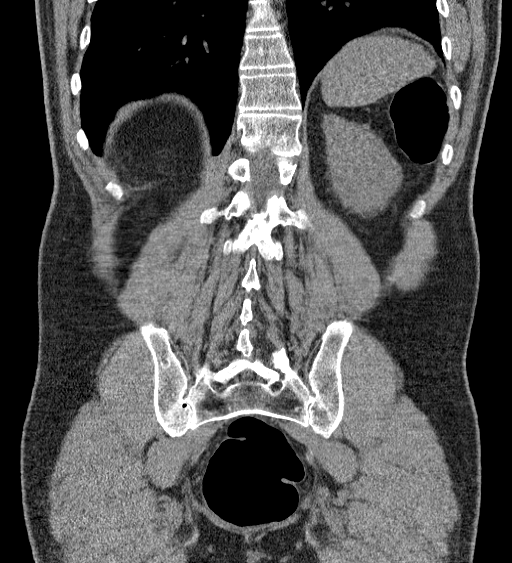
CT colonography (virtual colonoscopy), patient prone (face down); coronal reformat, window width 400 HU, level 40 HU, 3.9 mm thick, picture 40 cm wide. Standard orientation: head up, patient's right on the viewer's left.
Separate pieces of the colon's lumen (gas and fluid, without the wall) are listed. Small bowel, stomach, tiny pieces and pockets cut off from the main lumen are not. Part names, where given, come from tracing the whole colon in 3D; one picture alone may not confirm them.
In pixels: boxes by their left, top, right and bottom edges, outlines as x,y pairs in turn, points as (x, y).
The open lumen of the colon shows in 2 places.
Rectum, near the midline, at (l=204, t=418, r=303, b=524): 5.8 cm wide, no fluid. Descending colon, on the patient's left, at (l=391, t=82, r=446, b=161): 4.2 cm wide, no fluid.